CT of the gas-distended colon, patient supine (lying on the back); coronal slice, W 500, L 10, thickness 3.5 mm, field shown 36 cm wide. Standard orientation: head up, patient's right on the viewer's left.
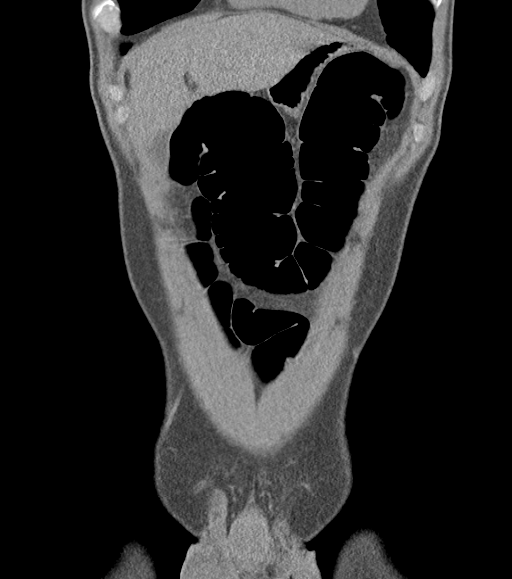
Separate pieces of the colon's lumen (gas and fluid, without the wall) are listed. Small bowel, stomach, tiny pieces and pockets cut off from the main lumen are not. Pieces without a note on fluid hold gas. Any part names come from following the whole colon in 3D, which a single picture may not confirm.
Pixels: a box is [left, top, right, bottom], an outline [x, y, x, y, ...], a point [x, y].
The open lumen of the colon shows in 3 places.
1. Transverse colon running into the hepatic flexure, near the midline: outline [226, 92, 247, 94, 244, 107, 261, 99, 281, 119, 279, 143, 289, 144, 287, 170, 293, 169, 295, 191, 286, 212, 270, 214, 289, 217, 295, 239, 289, 253, 272, 259, 272, 267, 291, 256, 304, 289, 267, 288, 233, 271, 212, 220, 221, 213, 213, 211, 212, 201, 222, 201, 227, 190, 208, 198, 199, 186, 200, 177, 217, 173, 214, 167, 201, 172, 210, 153, 205, 141, 193, 162, 195, 179, 181, 182, 173, 173, 171, 140, 188, 110]; 5.0 cm wide.
2. Transverse colon, on the patient's left: outline [301, 243, 305, 243, 306, 245, 322, 250, 328, 255, 327, 267, 313, 287, 310, 287, 310, 281, 295, 255, 296, 250]; 1.9 cm wide.
3. Transverse colon near the splenic flexure, on the patient's left: outline [354, 53, 365, 53, 398, 74, 402, 98, 399, 108, 391, 114, 388, 113, 392, 108, 385, 107, 382, 93, 374, 91, 367, 96, 384, 117, 382, 123, 370, 123, 378, 132, 368, 150, 351, 147, 365, 155, 366, 174, 358, 179, 361, 183, 352, 215, 339, 244, 330, 249, 308, 240, 297, 220, 301, 204, 320, 209, 325, 206, 303, 198, 304, 183, 327, 182, 303, 178, 300, 154, 306, 141, 300, 137, 300, 130, 326, 67, 333, 60]; 4.6 cm wide.